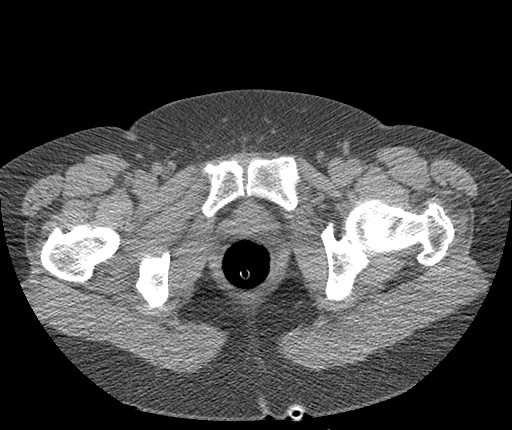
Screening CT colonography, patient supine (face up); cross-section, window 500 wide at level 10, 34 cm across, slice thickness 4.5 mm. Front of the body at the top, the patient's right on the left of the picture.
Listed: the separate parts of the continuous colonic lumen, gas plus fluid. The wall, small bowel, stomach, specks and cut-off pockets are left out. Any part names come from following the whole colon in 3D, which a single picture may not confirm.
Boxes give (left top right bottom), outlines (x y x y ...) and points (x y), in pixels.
Level: about 15 cm below the iliac crests. One piece of colon lumen.
1. Rectum, near the midline: (224 242 267 283); 1.5 cm wide; gas-filled, no fluid.